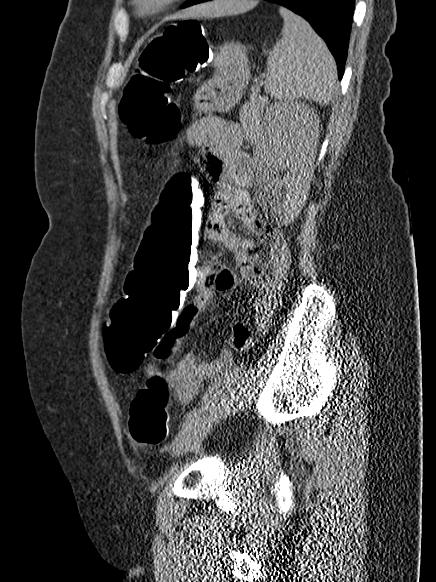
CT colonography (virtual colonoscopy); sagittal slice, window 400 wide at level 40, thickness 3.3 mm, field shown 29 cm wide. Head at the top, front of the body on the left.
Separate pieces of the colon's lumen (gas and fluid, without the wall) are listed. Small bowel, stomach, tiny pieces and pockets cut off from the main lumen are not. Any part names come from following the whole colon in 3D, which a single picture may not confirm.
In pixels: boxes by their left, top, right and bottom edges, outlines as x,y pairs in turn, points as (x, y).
The fluid lies against the back wall of the bowel, so the patient is supine.
The plane lies 7 cm left of the midline. The open lumen of the colon shows in 4 places.
| Part | Place | Width | Content |
| --- | --- | --- | --- |
| transverse colon | outline (179,176,193,181,202,196,194,246,194,282,190,289,179,287,185,294,182,305,169,310,176,314,173,322,147,351,138,350,142,354,138,364,130,370,119,370,111,363,106,349,106,331,114,322,111,314,120,301,131,297,125,290,126,280,137,269,135,259,147,229,160,225,153,215,158,206,167,203,162,199,165,190) | 3.8 cm | 10% of it is fluid, tagged bright, near 1250 HU, fluid at (l=186, t=181, r=202, b=289), (l=178, t=291, r=185, b=306) and (l=170, t=312, r=176, b=322) |
| transverse colon | (l=119, t=76, r=179, b=141) | 2.6 cm | gas only |
| sigmoid colon near the descending colon | (l=130, t=381, r=165, b=442) | 2.2 cm | no fluid |
| splenic flexure | outline (191,21,198,24,204,43,211,50,210,60,201,62,199,58,196,62,199,64,198,67,193,69,188,69,184,64,180,77,170,80,149,72,140,62,147,47,155,40,162,39,170,27,180,32,180,23) | 2.5 cm | a little fluid, tagged (1070 HU), up to 5 mm deep, fluid at (l=206, t=49, r=212, b=60) |